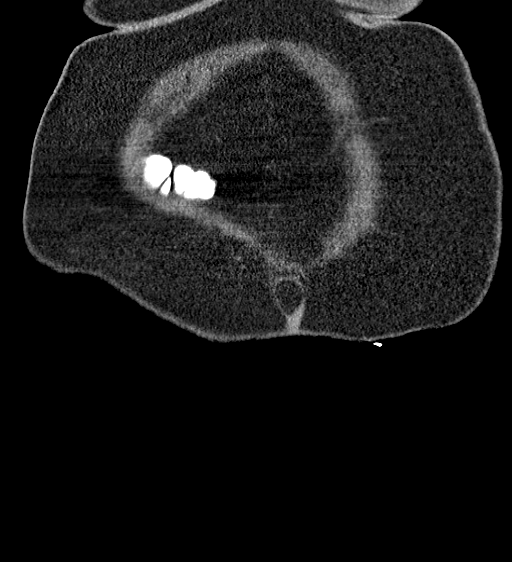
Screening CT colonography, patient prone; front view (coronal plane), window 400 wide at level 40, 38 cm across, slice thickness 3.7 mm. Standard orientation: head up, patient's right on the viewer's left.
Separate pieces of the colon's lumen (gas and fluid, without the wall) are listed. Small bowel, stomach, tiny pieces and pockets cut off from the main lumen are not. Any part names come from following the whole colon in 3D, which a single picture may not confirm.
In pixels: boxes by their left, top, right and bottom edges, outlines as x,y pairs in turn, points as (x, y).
One piece of colon lumen.
Colon, on the patient's right, at outline (152,156,164,157,170,162,172,168,166,174,172,181,178,167,187,167,194,173,205,174,213,183,212,193,207,196,186,195,183,191,177,190,174,183,169,191,163,192,162,187,155,185,147,173,147,162): 1.7 cm wide, filled with fluid, tagged (1120 HU).